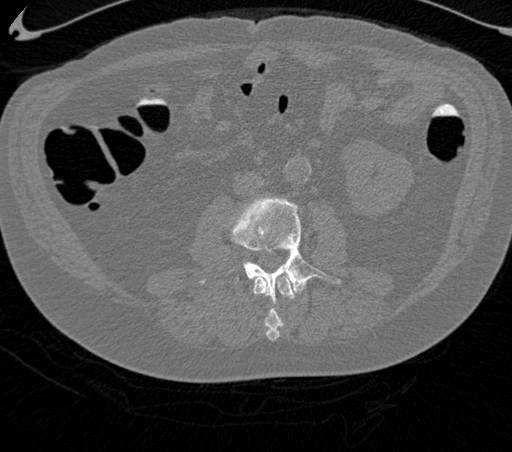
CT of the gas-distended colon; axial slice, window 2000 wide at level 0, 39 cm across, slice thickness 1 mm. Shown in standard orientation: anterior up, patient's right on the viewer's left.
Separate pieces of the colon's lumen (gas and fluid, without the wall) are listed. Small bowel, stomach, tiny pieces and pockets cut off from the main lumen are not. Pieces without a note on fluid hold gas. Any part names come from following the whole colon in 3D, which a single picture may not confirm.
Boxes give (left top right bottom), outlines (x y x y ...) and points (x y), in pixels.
Patient prone (lying on the front): fluid settles along the anterior wall.
Height: about 3 cm above the iliac crests. Colon lumen: 5 pieces.
1. Colon, on the patient's right: outline (72 126 91 133 114 172 111 182 85 179 82 182 94 192 83 203 72 203 60 192 57 185 64 181 54 178 45 152 45 142 52 131 59 129 62 133 73 135 77 130); 3.6 cm wide.
2. Colon, on the patient's right: outline (102 129 120 131 136 140 143 147 144 156 142 160 129 173 123 174 120 172 119 166 100 131); 2.2 cm wide.
3. Colon, on the patient's right: outline (123 116 127 116 136 120 140 125 142 133 140 135 136 135 125 128 119 120 119 118); 0.9 cm wide.
4. Colon, on the patient's right: (138 99 168 130); 2.0 cm wide; 25% of it is fluid, tagged bright, near 640 HU, up to 7 mm deep, fluid at (138 99 165 107).
5. Colon, on the patient's left: (427 104 463 160); 2.5 cm wide; 20% of it is fluid, tagged bright, near 750 HU, up to 11 mm deep, fluid at (432 104 459 118).